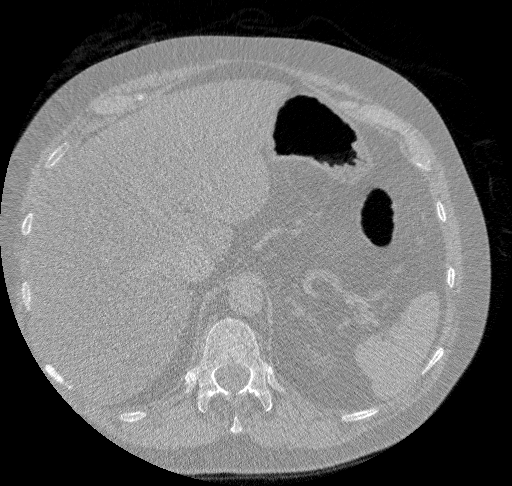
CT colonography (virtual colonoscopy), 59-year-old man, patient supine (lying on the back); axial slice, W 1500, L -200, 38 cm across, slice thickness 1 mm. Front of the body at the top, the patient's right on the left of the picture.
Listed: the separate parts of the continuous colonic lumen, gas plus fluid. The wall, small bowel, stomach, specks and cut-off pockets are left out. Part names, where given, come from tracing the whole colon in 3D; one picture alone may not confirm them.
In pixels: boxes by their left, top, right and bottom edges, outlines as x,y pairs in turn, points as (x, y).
Height: about 16 cm above the iliac crests. Colon lumen: one piece.
1. Colon, on the patient's left: (l=362, t=189, r=392, b=245); 2.2 cm wide; gas-filled, no fluid.
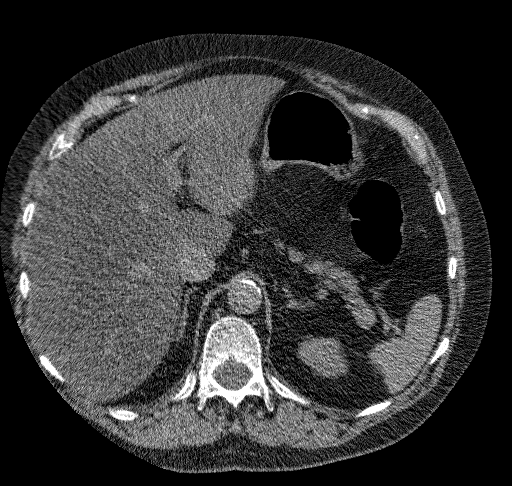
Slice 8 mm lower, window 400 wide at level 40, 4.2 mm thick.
The open lumen of the colon shows in one place.
1. Colon, on the patient's left: (l=351, t=182, r=400, b=259); 3.1 cm wide; filled with gas.
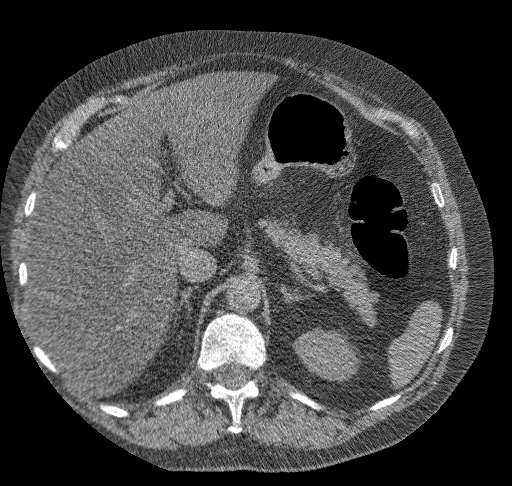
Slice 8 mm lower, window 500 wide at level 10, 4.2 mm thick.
One piece of colon lumen.
1. Colon, on the patient's left: (l=349, t=179, r=405, b=273); 2.6 cm wide; gas only.